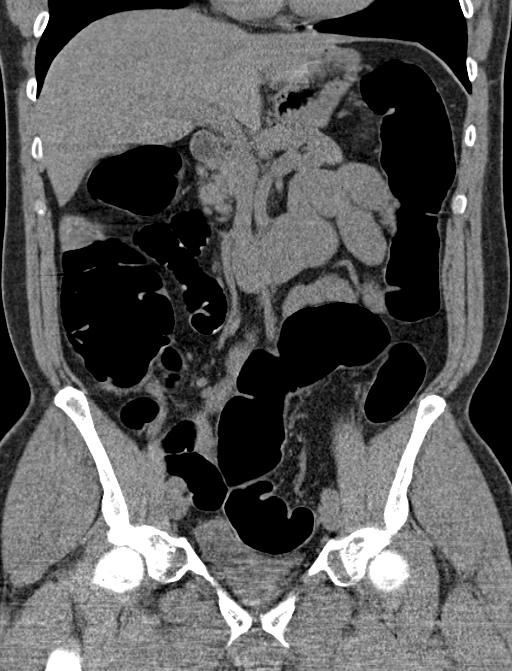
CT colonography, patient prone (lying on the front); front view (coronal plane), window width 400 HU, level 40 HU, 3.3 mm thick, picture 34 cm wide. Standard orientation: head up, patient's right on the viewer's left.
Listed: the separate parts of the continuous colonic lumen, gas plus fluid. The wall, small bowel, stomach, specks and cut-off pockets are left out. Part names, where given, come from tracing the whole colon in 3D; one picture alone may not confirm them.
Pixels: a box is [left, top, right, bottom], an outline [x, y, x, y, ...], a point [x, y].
The open lumen of the colon shows in 7 places.
| Part | Side | Place | Width | Content |
| --- | --- | --- | --- | --- |
| ascending colon | on the patient's right | [58, 219, 104, 246] | 1.7 cm | filled with fluid, not tagged, about 50 HU |
| cecum near the ascending colon | on the patient's right | [62, 240, 172, 384] | 4.6 cm | filled with gas |
| transverse colon running into the right colic (hepatic) flexure | on the patient's right | [89, 147, 179, 212] | 3.8 cm | no fluid |
| sigmoid colon | near the midline | outline [336, 304, 360, 307, 380, 320, 386, 332, 385, 344, 370, 358, 338, 363, 311, 380, 287, 386, 280, 395, 278, 408, 282, 430, 278, 459, 268, 469, 229, 482, 220, 460, 220, 423, 231, 400, 259, 399, 239, 388, 247, 361, 260, 354, 281, 363, 281, 342, 288, 318, 308, 308] | 4.2 cm | no fluid |
| sigmoid colon | near the midline | outline [261, 483, 269, 487, 256, 498, 261, 502, 271, 499, 282, 502, 287, 520, 299, 508, 311, 514, 309, 533, 287, 550, 270, 552, 252, 546, 240, 535, 226, 510, 232, 494, 245, 492] | 3.1 cm | filled with gas |
| descending colon running into the left colic (splenic) flexure | on the patient's left | outline [389, 63, 415, 66, 432, 84, 446, 118, 454, 167, 437, 209, 418, 211, 424, 217, 434, 218, 438, 303, 436, 310, 416, 318, 396, 316, 387, 301, 389, 294, 408, 289, 387, 280, 393, 241, 402, 229, 400, 210, 404, 202, 393, 191, 382, 162, 382, 134, 386, 118, 398, 110, 394, 105, 388, 105, 382, 112, 372, 109, 361, 88, 365, 78] | 4.5 cm | filled with gas |
| junction of the sigmoid and descending colon | on the patient's left | outline [402, 347, 412, 349, 421, 360, 421, 380, 400, 409, 375, 421, 368, 416, 366, 410, 368, 396, 383, 367, 395, 356, 397, 349] | 2.6 cm | no fluid |